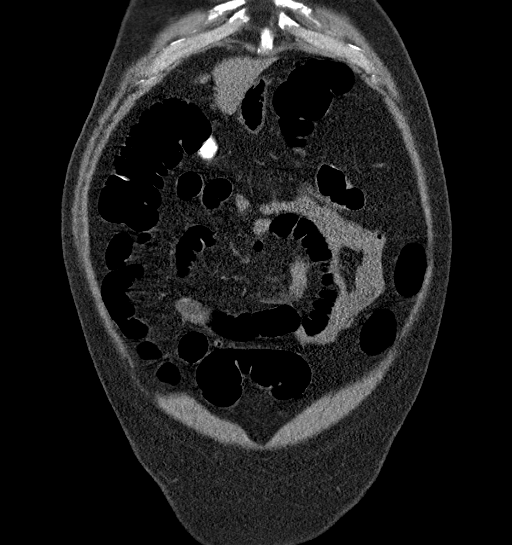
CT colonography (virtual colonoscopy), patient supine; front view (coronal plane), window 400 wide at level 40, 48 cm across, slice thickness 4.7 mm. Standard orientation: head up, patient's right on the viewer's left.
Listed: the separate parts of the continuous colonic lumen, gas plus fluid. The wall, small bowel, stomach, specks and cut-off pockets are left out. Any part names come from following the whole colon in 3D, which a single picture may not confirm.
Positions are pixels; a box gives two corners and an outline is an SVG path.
The open lumen of the colon shows in 7 places.
1. Transverse colon near the hepatic flexure, on the patient's right: outline M167 101L194 108L208 133L192 152L179 137L178 160L168 166L160 159L164 172L152 171L160 179L159 186L149 183L157 203L139 198L156 215L151 225L133 228L109 220L100 210L102 192L120 189L108 181L135 180L120 173L116 160L130 159L122 154L134 148L127 144L132 129H145L143 114Z; 3.5 cm wide; gas, with bright residue at its wall.
2. Upper cecum or lowest ascending colon, on the patient's right: x1=143 y1=345 x2=155 y2=356; 0.7 cm wide; no fluid.
3. Cecum, on the patient's right: x1=160 y1=366 x2=176 y2=380; 1.1 cm wide; gas only.
4. Sigmoid colon, across the midline: outline M220 351L253 357L262 352H288L305 362L309 379L297 394L279 396L276 391L284 385L281 378L274 383L263 384L252 373L254 358L246 368L235 355L232 362L239 374L240 379L235 386L240 391L239 395L229 403L214 402L205 395L197 374L201 364Z; 3.6 cm wide; gas-filled, no fluid.
5. Left colic (splenic) flexure running into the transverse colon, on the patient's left: outline M310 61H330L342 65L349 70L351 81L346 89L337 93L331 83L328 85L326 91L330 99L320 117L312 119L302 114L293 116L292 119L310 126L308 130L297 133L284 126L283 117L275 105V96L283 84L292 88L293 84L289 80L291 73L305 67Z; 3.5 cm wide; no fluid.
6. Sigmoid-descending junction, on the patient's left: x1=362 y1=311 x2=393 y2=350; 2.6 cm wide; gas only.
7. Descending colon, on the patient's left: x1=396 y1=246 x2=423 y2=292; 2.4 cm wide; filled with gas.